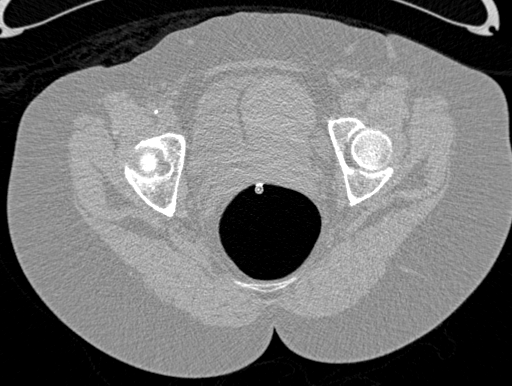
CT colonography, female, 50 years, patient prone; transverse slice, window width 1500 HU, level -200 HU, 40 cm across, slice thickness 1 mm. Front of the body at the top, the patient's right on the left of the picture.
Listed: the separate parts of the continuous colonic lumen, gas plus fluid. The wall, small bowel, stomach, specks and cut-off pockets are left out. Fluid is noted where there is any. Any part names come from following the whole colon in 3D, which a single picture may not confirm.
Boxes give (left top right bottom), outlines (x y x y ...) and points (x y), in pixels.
The slice lies about 12 cm below the iliac crests. One piece of colon lumen.
| Part | Side | Place | Width | Content |
| --- | --- | --- | --- | --- |
| rectum | near the midline | (219 184 320 279) | 6.6 cm | gas, with bright residue at its wall |